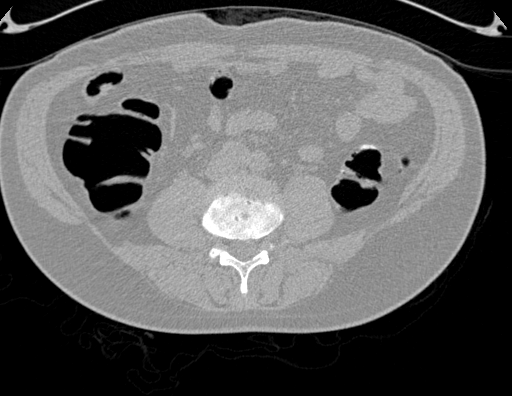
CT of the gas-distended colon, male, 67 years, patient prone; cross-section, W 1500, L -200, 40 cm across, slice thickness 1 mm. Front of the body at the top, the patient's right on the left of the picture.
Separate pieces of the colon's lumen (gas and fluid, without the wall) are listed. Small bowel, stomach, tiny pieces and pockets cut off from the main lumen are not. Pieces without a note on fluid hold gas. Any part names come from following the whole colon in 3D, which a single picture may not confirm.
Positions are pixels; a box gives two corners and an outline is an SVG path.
Height: at the top of the iliac crests. 4 separate pieces of colon lumen.
Ascending colon near the cecum, on the patient's right, at outline M109 115L129 116L155 125L160 132V144L156 150L146 147V152L138 151L148 163L145 175L116 174L95 184L141 186L135 201L102 211L94 206L85 180L65 165L63 150L69 139L87 146L92 142L90 136L69 133L75 125L87 126L92 122L89 118L80 120V116Z: 3.9 cm wide. Cecum, on the patient's right, at outline M134 99L155 105L158 109L157 116L154 118L140 111L125 108L123 106L122 104L125 101Z: 0.9 cm wide. Descending colon, on the patient's left, at x1=332 y1=180 x2=377 y2=209: 2.1 cm wide. Sigmoid-descending junction, on the patient's left, at outline M367 150H376L379 153V165L376 168L377 173L380 177L379 180L362 175L359 177L361 175L360 173L346 164L347 161L350 162L354 159L352 155L355 156Z: 1.9 cm wide, gas-filled; some tagged residue lies along the wall.